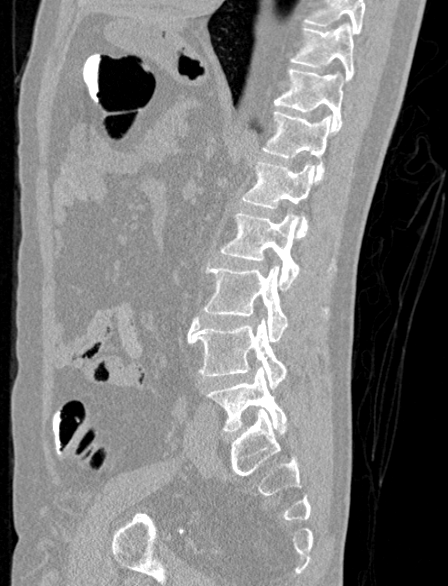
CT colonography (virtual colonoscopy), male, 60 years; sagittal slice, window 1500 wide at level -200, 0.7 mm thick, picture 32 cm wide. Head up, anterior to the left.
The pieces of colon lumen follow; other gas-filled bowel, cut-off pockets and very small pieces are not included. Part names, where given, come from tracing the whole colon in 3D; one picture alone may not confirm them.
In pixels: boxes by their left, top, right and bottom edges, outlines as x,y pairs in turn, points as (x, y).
Patient prone (face down): fluid settles along the front wall.
The plane lies 2 cm left of the midline. Colon lumen: 5 pieces.
1. Colonic loop: outline (72,401,79,402,82,405,83,417,80,419,77,415,73,416,75,422,78,423,77,426,66,444,61,449,56,450,55,432,53,428,54,416,56,412,61,411,66,404); 1.6 cm wide; 25% of it is fluid, contrast-tagged, about 950 HU, up to 7 mm deep, fluid at (l=53, t=411, r=62, b=450).
2. Colonic loop: (l=77, t=431, r=93, b=453); 0.6 cm wide; filled with gas.
3. Colonic loop: (l=83, t=54, r=154, b=110); 3.7 cm wide; about 20% fluid, contrast-tagged, about 1030 HU, up to 14 mm deep, fluid at (l=83, t=54, r=101, b=101).
4. Colonic loop: (l=91, t=450, r=102, b=466); 0.7 cm wide; gas-filled, no fluid.
5. Colonic loop: outline (132,112,136,112,130,125,127,127,124,133,122,133,121,131,120,137,112,137,108,129,106,128,106,118,110,116,126,115,127,113); 1.2 cm wide; gas-filled, no fluid.